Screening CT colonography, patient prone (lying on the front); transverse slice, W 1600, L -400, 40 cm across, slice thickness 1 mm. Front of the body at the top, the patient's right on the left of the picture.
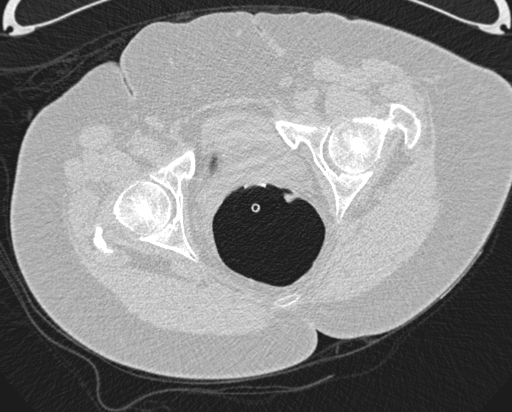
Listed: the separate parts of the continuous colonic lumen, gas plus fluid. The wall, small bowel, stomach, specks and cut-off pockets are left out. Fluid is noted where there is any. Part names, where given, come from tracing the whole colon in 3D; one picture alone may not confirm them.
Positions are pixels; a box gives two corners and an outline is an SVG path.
The slice lies about 13 cm below the top of the iliac crests. One piece of colon lumen.
Rectum, across the midline, at x1=213 y1=185 x2=324 y2=285: 6.6 cm wide.
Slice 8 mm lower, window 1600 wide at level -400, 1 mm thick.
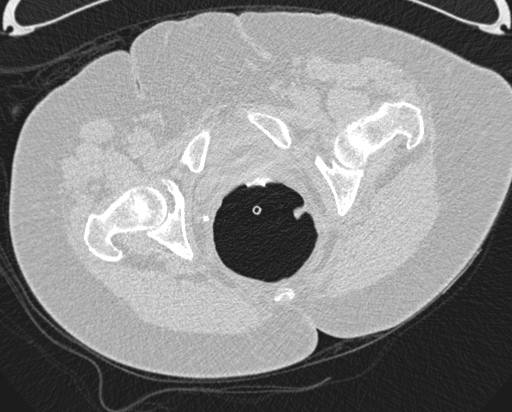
One piece of colon lumen.
Rectum, across the midline, at x1=213 y1=181 x2=316 y2=281: 6.5 cm wide, under 5% fluid, contrast-tagged, about 300 HU, up to 5 mm deep, fluid at x1=246 y1=181 x2=263 y2=187.
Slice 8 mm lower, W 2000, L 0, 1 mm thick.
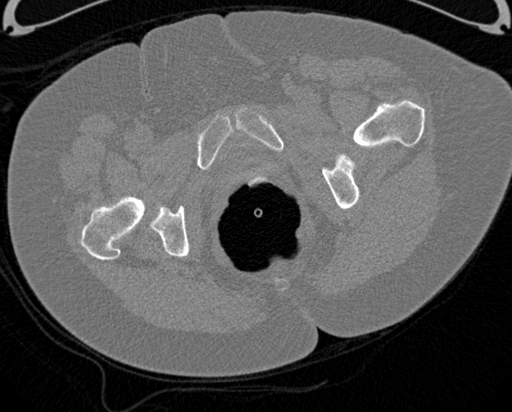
The open lumen of the colon shows in one place.
Rectum, near the midline, at x1=218 y1=182 x2=299 y2=270: 5.4 cm wide, gas, with bright residue at its wall.